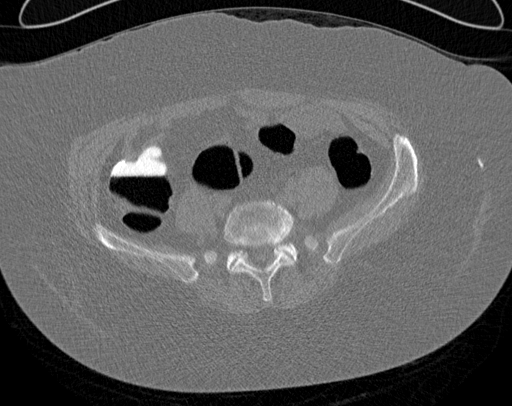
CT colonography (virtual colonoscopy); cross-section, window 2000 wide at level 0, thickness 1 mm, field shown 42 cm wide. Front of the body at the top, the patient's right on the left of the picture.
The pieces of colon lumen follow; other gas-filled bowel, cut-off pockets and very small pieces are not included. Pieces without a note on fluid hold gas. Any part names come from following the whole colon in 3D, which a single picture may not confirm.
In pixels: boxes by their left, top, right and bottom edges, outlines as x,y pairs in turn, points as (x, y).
The fluid lies against the anterior wall of the bowel, so the patient is prone.
Level: about 2 cm below the iliac crests. Colon lumen: 6 pieces.
| Part | Side | Place | Width | Content |
| --- | --- | --- | --- | --- |
| colonic loop | on the patient's right | outline (152,145,160,151,160,159,166,171,163,178,171,191,167,198,167,208,163,211,134,203,110,188,114,166,121,160,135,160,145,148) | 3.7 cm | 45% of it is fluid, contrast-tagged, about 940 HU, up to 30 mm deep, fluid at (l=111, t=145, r=166, b=181) |
| colonic loop | on the patient's right | (l=123, t=213, r=160, b=231) | 1.3 cm | gas |
| colonic loop | on the patient's right | (l=193, t=146, r=238, b=188) | 3.1 cm | gas |
| colonic loop | near the midline | (l=239, t=153, r=252, b=176) | 0.9 cm | gas |
| colonic loop | near the midline | (l=259, t=125, r=294, b=153) | 2.0 cm | gas |
| colonic loop | on the patient's left | (l=329, t=138, r=370, b=187) | 2.7 cm | gas |